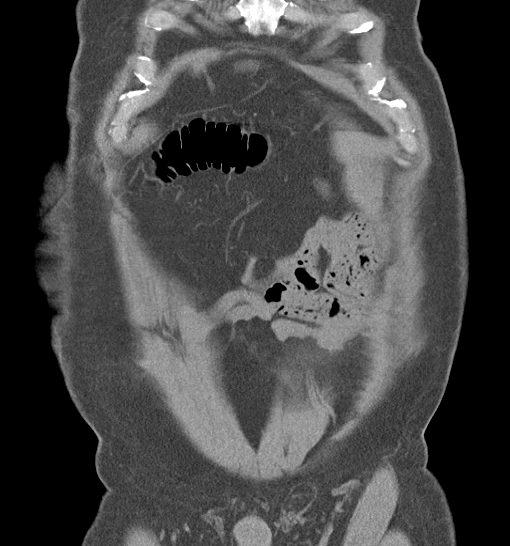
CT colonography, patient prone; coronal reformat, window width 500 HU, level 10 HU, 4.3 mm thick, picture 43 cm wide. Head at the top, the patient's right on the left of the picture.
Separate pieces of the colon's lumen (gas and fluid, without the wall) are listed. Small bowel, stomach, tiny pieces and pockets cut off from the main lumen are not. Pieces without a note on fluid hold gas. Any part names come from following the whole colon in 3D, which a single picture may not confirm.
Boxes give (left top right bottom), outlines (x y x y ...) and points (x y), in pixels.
2 separate pieces of colon lumen.
Transverse colon, on the patient's right, at (164 119 247 173): 2.6 cm wide. Transverse colon, near the midline, at (248 136 264 162): 1.3 cm wide.